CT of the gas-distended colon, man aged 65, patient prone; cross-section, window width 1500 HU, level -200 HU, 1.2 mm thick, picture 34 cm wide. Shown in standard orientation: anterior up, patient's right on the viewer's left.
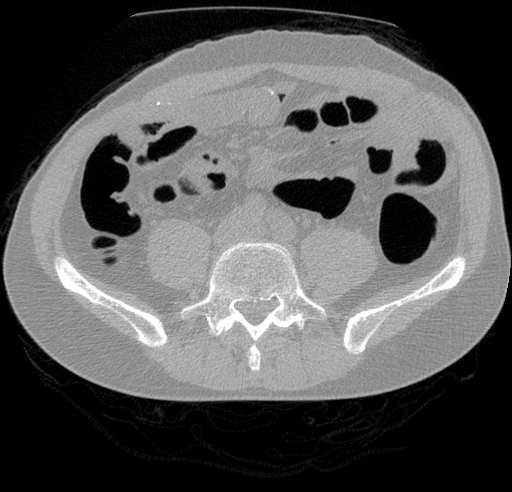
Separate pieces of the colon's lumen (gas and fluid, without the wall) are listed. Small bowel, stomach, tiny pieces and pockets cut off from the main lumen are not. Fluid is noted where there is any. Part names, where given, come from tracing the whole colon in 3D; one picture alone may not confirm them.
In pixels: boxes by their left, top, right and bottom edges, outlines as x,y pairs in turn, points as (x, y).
Level: about 1 cm below the top of the iliac crests. 2 separate pieces of colon lumen.
| Part | Side | Place | Width |
| --- | --- | --- | --- |
| ascending colon | on the patient's right | (l=95, t=237, r=113, b=246) | 0.6 cm |
| sigmoid-descending junction | on the patient's left | (l=380, t=194, r=434, b=262) | 3.5 cm |